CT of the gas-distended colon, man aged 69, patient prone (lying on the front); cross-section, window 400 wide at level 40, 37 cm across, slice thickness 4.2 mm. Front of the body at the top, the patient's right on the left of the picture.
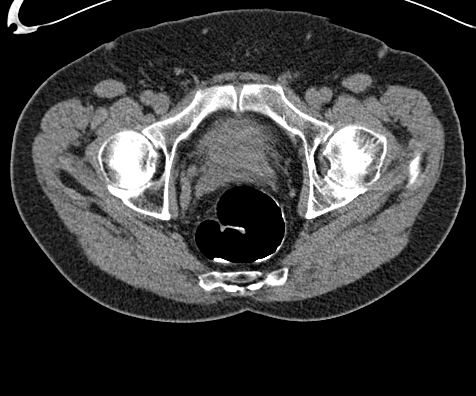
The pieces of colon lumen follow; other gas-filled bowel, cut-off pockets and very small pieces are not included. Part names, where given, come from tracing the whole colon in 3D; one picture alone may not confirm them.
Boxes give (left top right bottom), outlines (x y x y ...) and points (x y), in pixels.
The slice lies about 13 cm below the iliac crests. One piece of colon lumen.
Colonic loop, near the midline, at (197 189 283 262): 3.0 cm wide, under 5% fluid, tagged bright, near 800 HU, up to 5 mm deep, fluid at (212 257 228 262).
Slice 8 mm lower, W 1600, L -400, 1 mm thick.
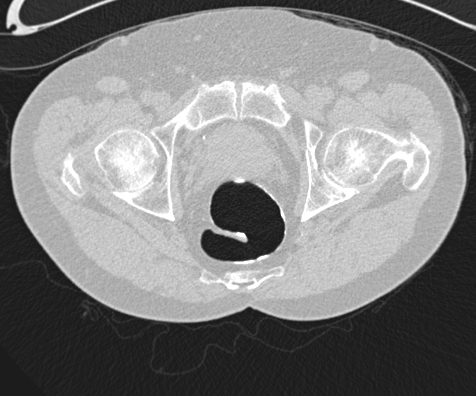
The open lumen of the colon shows in one place.
Rectum, near the midline, at (201 182 283 263): 3.7 cm wide, a little fluid, contrast-tagged, about 630 HU, up to 5 mm deep, fluid at (256 254 268 260) and (242 259 254 263).
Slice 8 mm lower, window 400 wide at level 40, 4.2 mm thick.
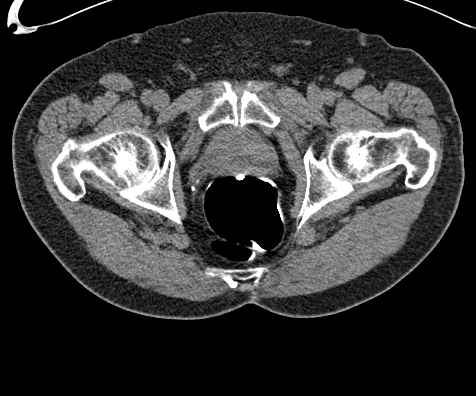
The open lumen of the colon shows in 2 places.
Rectum, near the midline, at (205 177 281 249): 4.7 cm wide, under 5% fluid, tagged bright, near 1200 HU, up to 7 mm deep, fluid at (250 241 263 249). Colonic loop, near the midline, at outline (223 245 248 250 250 254 247 258 233 258 223 252 219 247): 0.9 cm wide, gas-filled, no fluid.